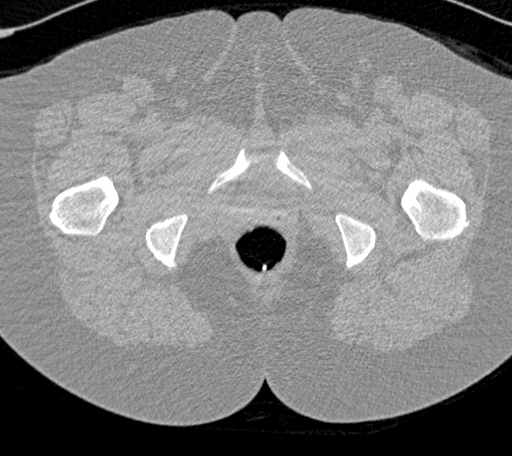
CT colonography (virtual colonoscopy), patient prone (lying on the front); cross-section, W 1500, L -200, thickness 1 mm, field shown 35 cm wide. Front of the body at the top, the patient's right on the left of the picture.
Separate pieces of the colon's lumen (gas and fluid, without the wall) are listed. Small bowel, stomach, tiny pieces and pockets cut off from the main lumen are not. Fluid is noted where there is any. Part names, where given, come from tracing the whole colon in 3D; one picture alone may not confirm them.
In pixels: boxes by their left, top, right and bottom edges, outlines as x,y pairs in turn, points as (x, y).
The slice lies about 18 cm below the iliac crests. One piece of colon lumen.
1. Rectum, near the midline: (l=236, t=227, r=284, b=270); 2.3 cm wide.